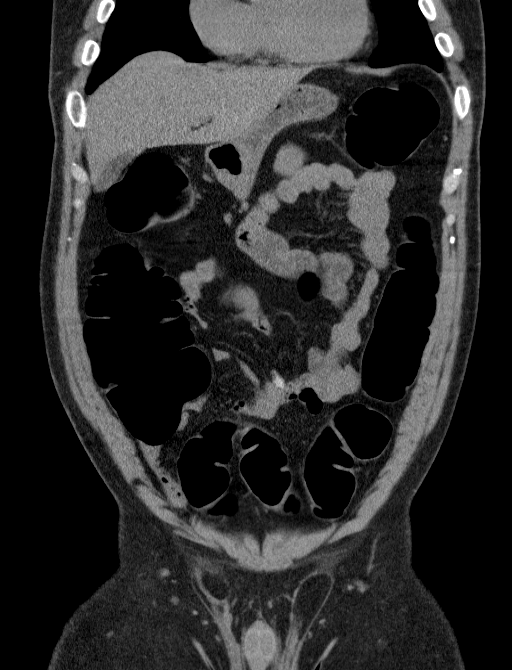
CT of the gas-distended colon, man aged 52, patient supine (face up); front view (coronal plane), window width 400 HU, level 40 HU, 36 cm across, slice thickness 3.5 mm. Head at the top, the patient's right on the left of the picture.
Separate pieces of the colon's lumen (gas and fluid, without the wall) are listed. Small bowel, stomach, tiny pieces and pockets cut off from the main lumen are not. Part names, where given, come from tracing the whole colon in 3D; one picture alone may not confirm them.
Boxes give (left top right bottom), outlines (x y x y ...) and points (x y), in pixels.
The open lumen of the colon shows in 11 places.
| Part | Side | Place | Width | Content |
| --- | --- | --- | --- | --- |
| cecum near the ascending colon | on the patient's right | outline (118 247 129 248 147 273 159 269 160 278 173 281 177 295 168 296 167 300 177 303 180 310 160 316 156 323 164 327 184 319 191 341 175 351 197 350 208 365 206 385 181 402 174 429 159 442 150 441 158 430 143 432 138 437 126 425 109 398 122 383 99 381 86 340 88 321 110 321 115 317 112 313 89 313 88 301 90 289 104 285 95 282 95 278 113 274 110 269 97 271 99 260) | 4.9 cm | no fluid |
| right colic (hepatic) flexure | on the patient's right | outline (151 165 171 166 183 175 184 181 169 200 158 208 138 211 133 219 138 227 129 230 116 227 108 214 114 212 113 206 106 203 109 191 132 170) | 3.1 cm | gas only |
| sigmoid colon | on the patient's right | (179 426 229 505) | 2.7 cm | filled with gas |
| transverse colon | near the midline | (220 287 249 304) | 1.2 cm | filled with fluid, not tagged, about 30 HU |
| sigmoid colon | near the midline | outline (266 440 273 441 284 456 283 462 277 467 277 473 281 476 288 475 288 483 275 503 270 503 257 494 242 471 243 459 257 450) | 2.4 cm | filled with gas |
| sigmoid colon | near the midline | (243 432 263 446) | 0.7 cm | gas-filled, no fluid |
| sigmoid colon | on the patient's left | outline (328 431 337 440 331 441 333 445 351 460 348 465 334 459 326 460 327 465 336 472 350 475 353 480 348 499 338 514 328 513 321 502 315 499 306 476 308 460 320 439 324 438) | 2.5 cm | gas only |
| sigmoid colon | on the patient's left | (336 406 389 457) | 2.8 cm | no fluid |
| left colic (splenic) flexure running into the transverse colon | on the patient's left | (348 87 437 163) | 4.4 cm | no fluid |
| descending colon near the sigmoid colon | on the patient's left | outline (405 245 428 248 436 279 433 310 424 327 426 339 411 381 402 386 399 396 384 399 366 389 364 358 390 281 395 273 413 269 399 261) | 3.7 cm | no fluid |
| descending colon | on the patient's left | (410 220 422 230) | 0.7 cm | filled with gas |